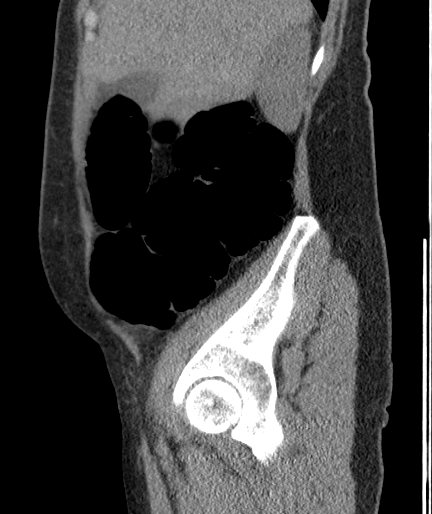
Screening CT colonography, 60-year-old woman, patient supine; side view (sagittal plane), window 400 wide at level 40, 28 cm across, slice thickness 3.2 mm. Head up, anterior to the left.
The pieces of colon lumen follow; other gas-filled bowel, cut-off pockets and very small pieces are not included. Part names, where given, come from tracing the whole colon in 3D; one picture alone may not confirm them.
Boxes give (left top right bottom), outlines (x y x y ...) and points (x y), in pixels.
The plane lies 7 cm right of the midline. Colon lumen: 2 pieces.
| Part | Place | Width | Content |
| --- | --- | --- | --- |
| transverse colon | (88 100 149 227) | 3.8 cm | filled with gas |
| ascending colon near the cecum | outline (235 105 249 111 245 116 252 127 245 136 267 125 291 148 289 174 276 180 288 187 286 209 269 211 277 229 266 237 254 230 254 244 233 254 228 242 215 236 227 258 224 272 205 274 212 287 191 306 179 308 168 297 160 311 169 313 166 323 134 322 112 311 93 285 98 241 132 231 150 256 167 263 134 218 153 188 178 172 191 177 192 185 221 185 205 176 222 171 222 165 195 174 177 164 174 150 182 137 203 134 188 131 196 117) | 4.6 cm | gas only |